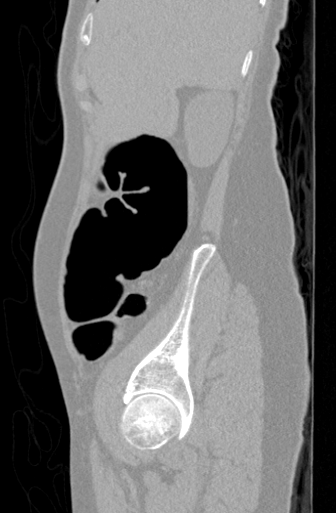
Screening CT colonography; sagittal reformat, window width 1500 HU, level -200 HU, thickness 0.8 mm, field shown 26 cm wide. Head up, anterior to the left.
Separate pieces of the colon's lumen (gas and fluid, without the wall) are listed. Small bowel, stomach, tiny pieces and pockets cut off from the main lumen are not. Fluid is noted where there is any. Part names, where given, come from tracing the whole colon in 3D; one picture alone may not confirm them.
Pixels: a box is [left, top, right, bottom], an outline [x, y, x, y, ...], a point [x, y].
Patient supine: fluid settles along the posterior wall.
The plane lies 8 cm right of the midline. The open lumen of the colon shows in 2 places.
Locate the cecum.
[73, 322, 113, 359], 2.5 cm wide.
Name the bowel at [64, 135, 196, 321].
Stretch from the right colic (hepatic) flexure to the upper cecum or lowest ascending colon, 4.8 cm wide, a little fluid, untagged (0 HU), up to 8 mm deep, fluid at [187, 177, 196, 221].